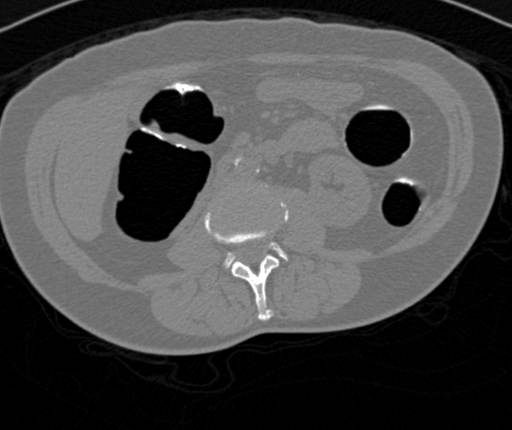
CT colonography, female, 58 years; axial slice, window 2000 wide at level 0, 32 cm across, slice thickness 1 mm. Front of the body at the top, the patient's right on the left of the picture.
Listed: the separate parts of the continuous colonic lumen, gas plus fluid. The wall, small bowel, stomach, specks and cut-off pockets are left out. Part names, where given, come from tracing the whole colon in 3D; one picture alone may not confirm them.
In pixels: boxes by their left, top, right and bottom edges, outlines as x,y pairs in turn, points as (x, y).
Patient prone (face down): fluid settles along the front wall.
The slice lies about 5 cm above the top of the iliac crests. 4 separate pieces of colon lumen.
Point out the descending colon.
On the patient's left, (l=382, t=178, r=419, b=225), 2.1 cm wide, fluid fills about 10%, contrast-tagged, about 670 HU, up to 6 mm deep, fluid at (l=396, t=178, r=414, b=187).
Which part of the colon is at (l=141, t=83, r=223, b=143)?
Transverse colon running into the right colic (hepatic) flexure, 3.1 cm wide, 10% of it is fluid, tagged (920 HU), up to 8 mm deep, fluid at (l=164, t=83, r=202, b=95).
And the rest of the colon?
Right colic (hepatic) flexure running into the ascending colon, on the patient's right, (l=116, t=130, r=209, b=240), 4.8 cm wide, gas, with bright residue at its wall.
Transverse colon, on the patient's left, (l=346, t=105, r=409, b=165), 3.7 cm wide, fluid fills about 5%, tagged bright, near 570 HU, up to 4 mm deep, fluid at (l=363, t=105, r=392, b=111).
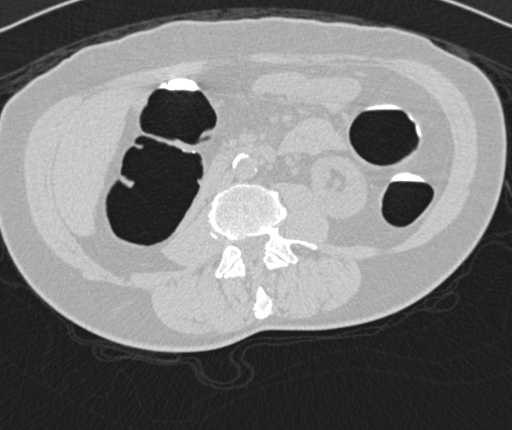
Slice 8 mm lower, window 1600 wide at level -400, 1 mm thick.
The open lumen of the colon shows in 4 places.
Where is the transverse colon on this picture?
On the patient's right, (l=141, t=79, r=215, b=143), 3.6 cm wide, about 10% fluid, tagged bright, near 1690 HU, up to 9 mm deep, fluid at (l=160, t=79, r=197, b=92); on the patient's left, (l=350, t=105, r=417, b=164), 3.7 cm wide, fluid fills about 5%, tagged bright, near 550 HU, up to 4 mm deep, fluid at (l=366, t=105, r=399, b=111).
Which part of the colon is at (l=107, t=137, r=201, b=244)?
Right colic (hepatic) flexure running into the ascending colon, 3.9 cm wide, filled with gas.
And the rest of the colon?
Descending colon, on the patient's left, (l=382, t=174, r=432, b=225), 2.6 cm wide, about 10% fluid, tagged (1200 HU), up to 6 mm deep, fluid at (l=393, t=174, r=423, b=182).
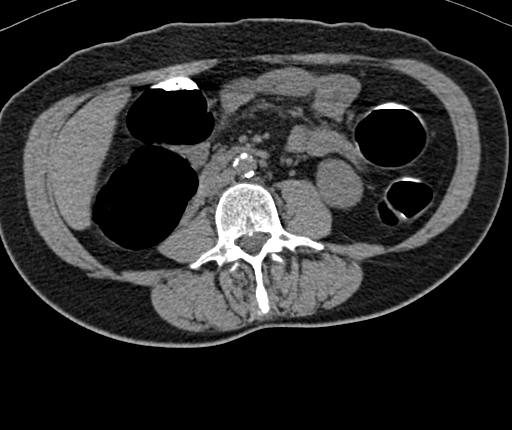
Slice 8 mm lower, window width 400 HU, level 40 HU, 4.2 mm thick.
4 separate pieces of colon lumen.
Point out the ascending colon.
On the patient's right, outline (146,147,160,148,181,159,193,171,196,184,170,231,155,243,133,248,106,233,96,210,102,194,102,216,108,216,114,209,110,180,115,172,122,168,141,176,149,172,131,162), 4.1 cm wide, no fluid.
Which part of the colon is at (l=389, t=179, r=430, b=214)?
Descending colon, 1.8 cm wide, filled with gas.
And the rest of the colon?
Transverse colon near the right colic (hepatic) flexure, on the patient's right, (l=128, t=78, r=211, b=142), 3.4 cm wide, 10% of it is fluid, contrast-tagged, about 1040 HU, up to 9 mm deep, fluid at (l=152, t=78, r=196, b=92).
Transverse colon, on the patient's left, (l=358, t=104, r=423, b=164), 3.6 cm wide, about 5% fluid, tagged (710 HU), up to 4 mm deep, fluid at (l=376, t=104, r=405, b=110).